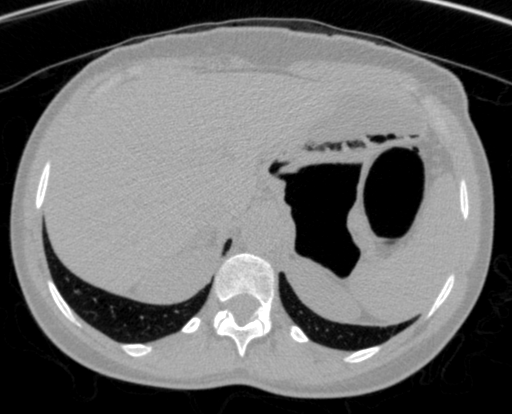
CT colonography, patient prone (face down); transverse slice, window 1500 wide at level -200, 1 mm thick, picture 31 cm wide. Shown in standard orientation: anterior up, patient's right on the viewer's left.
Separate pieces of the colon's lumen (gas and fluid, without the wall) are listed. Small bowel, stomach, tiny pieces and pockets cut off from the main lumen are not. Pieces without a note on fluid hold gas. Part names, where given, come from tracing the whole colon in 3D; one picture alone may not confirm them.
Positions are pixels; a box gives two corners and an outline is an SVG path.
Level: about 14 cm above the top of the iliac crests. The open lumen of the colon shows in one place.
1. Splenic flexure, on the patient's left: x1=364 y1=148 x2=423 y2=237; 3.4 cm wide.